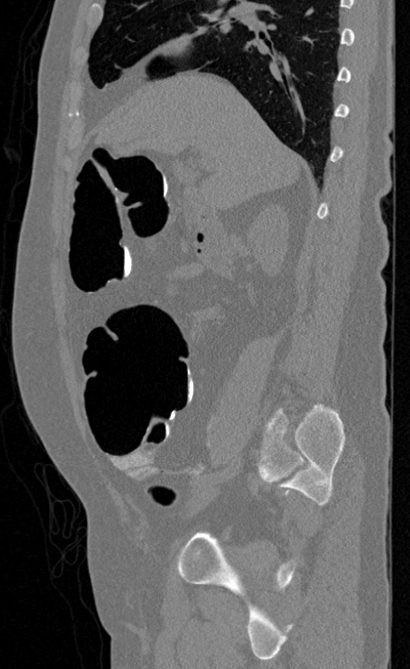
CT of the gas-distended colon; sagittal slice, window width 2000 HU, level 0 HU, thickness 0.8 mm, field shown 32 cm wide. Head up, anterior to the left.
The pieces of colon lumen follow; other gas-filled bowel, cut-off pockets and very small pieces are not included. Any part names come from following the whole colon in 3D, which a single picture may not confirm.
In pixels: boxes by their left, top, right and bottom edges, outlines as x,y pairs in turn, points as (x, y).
The fluid lies against the back wall of the bowel, so the patient is supine.
The plane lies 5 cm right of the midline. Colon lumen: 4 pieces.
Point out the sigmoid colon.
(l=151, t=487, r=174, b=504), 1.2 cm wide, no fluid.
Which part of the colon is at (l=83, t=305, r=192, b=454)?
Cecum near the ascending colon, 6.5 cm wide, under 5% fluid, contrast-tagged, about 920 HU, up to 5 mm deep, fluid at (l=186, t=374, r=192, b=403) and (l=163, t=411, r=174, b=436).
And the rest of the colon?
Transverse colon running into the hepatic flexure, outline (88,161,113,197,121,231,118,243,126,246,131,266,126,276,110,278,96,290,86,291,73,279,69,255,76,214,75,191,80,184,77,177), 4.1 cm wide, fluid fills about 5%, tagged bright, near 1340 HU, up to 10 mm deep, fluid at (l=119, t=244, r=131, b=276).
Hepatic flexure running into the ascending colon, outline (96,149,104,150,113,160,142,156,153,164,161,175,162,197,167,207,166,219,160,230,148,236,136,233,128,213,143,203,136,201,124,204,129,193,115,185,107,168,93,156), 3.0 cm wide, gas-filled; some tagged residue lies along the wall.